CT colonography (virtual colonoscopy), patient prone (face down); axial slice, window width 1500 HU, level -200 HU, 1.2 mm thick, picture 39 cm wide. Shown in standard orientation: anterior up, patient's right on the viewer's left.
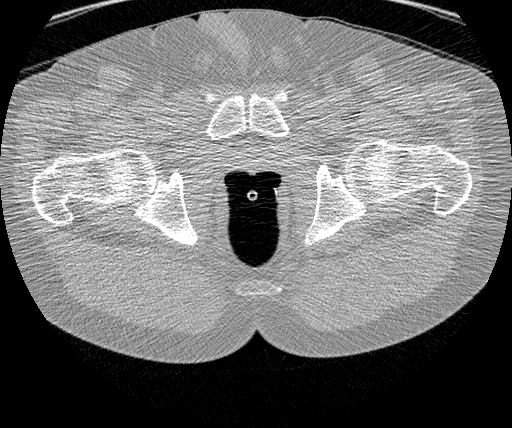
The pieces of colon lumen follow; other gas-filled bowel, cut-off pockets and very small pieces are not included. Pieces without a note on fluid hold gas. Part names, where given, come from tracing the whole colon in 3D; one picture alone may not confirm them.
Pixels: a box is [left, top, right, bottom], an outline [x, y, x, y, ...], a point [x, y].
Height: about 17 cm below the top of the iliac crests. Colon lumen: one piece.
Rectum, near the midline, at [224, 172, 280, 266]: 3.4 cm wide, gas, with bright residue at its wall.
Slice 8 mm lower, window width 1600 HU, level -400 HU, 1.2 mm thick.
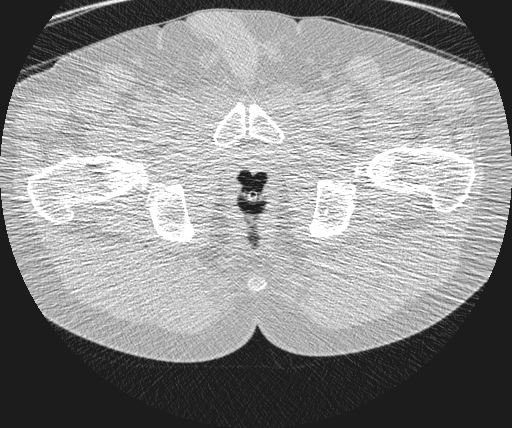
The open lumen of the colon shows in 2 places.
Rectum, near the midline, at outline [242, 171, 249, 172, 249, 174, 252, 177, 260, 172, 265, 173, 263, 175, 266, 178, 262, 179, 265, 182, 260, 183, 263, 185, 260, 191, 256, 191, 255, 188, 251, 190, 245, 189, 242, 191, 243, 187, 252, 187, 241, 183, 237, 178, 243, 178, 245, 176, 239, 175]: 0.9 cm wide, gas, with bright residue at its wall. Rectum, near the midline, at [238, 201, 266, 213]: 0.7 cm wide, gas-filled; some tagged residue lies along the wall.